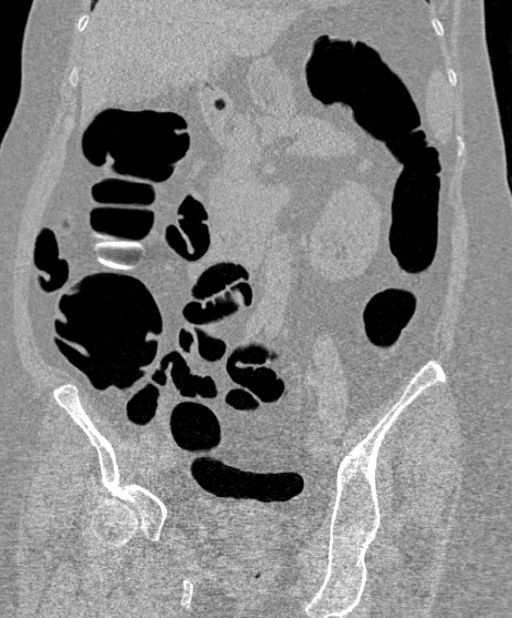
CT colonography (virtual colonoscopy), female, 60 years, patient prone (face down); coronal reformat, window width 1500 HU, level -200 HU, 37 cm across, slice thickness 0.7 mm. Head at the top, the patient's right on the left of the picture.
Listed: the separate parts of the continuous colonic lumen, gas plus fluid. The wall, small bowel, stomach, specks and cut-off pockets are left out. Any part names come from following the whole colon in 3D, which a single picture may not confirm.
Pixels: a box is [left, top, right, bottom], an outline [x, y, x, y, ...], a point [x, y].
The open lumen of the colon shows in 9 places.
1. Loop of colon, on the patient's right: [55, 273, 161, 388]; 5.7 cm wide; gas only.
2. Loop of colon, on the patient's right: [83, 109, 188, 181]; 4.6 cm wide; gas-filled, no fluid.
3. Loop of colon, on the patient's right: [91, 209, 152, 239]; 2.1 cm wide; gas-filled, no fluid.
4. Loop of colon, on the patient's right: [92, 180, 153, 203]; 1.7 cm wide; filled with gas.
5. Loop of colon, on the patient's right: [96, 241, 142, 269]; 2.0 cm wide; both gas and fluid.
6. Loop of colon, on the patient's right: [171, 403, 219, 449]; 3.2 cm wide; gas only.
7. Loop of colon, across the midline: outline [203, 457, 246, 474, 279, 476, 282, 473, 293, 473, 301, 477, 302, 487, 298, 493, 284, 501, 261, 501, 257, 497, 245, 495, 220, 496, 204, 488, 193, 475, 193, 463]; 2.1 cm wide; gas only.
8. Loop of colon, on the patient's left: outline [324, 36, 331, 43, 348, 41, 353, 48, 360, 42, 376, 52, 404, 85, 417, 111, 419, 124, 410, 132, 422, 131, 424, 147, 437, 152, 436, 241, 432, 259, 422, 270, 411, 272, 402, 268, 390, 245, 394, 191, 404, 164, 384, 140, 359, 124, 350, 104, 338, 100, 325, 103, 313, 96, 309, 87, 307, 64, 315, 44]; 4.2 cm wide; gas-filled, no fluid.
9. Loop of colon, on the patient's left: [364, 290, 414, 345]; 2.9 cm wide; gas only.